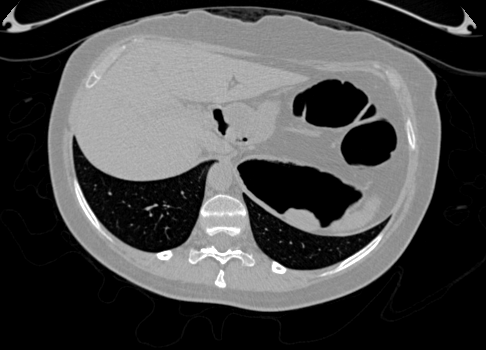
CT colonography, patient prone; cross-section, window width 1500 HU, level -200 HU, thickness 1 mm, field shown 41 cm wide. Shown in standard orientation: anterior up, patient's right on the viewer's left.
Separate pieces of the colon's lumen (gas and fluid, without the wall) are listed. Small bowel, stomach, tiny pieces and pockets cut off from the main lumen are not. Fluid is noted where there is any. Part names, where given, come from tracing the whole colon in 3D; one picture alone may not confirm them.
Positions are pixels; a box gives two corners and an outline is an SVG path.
Level: about 18 cm above the iliac crests. 3 separate pieces of colon lumen.
1. Loop of colon, on the patient's left: x1=293 y1=80 x2=367 y2=126; 3.8 cm wide.
2. Loop of colon, on the patient's left: x1=341 y1=121 x2=395 y2=165; 3.5 cm wide.
3. Loop of colon, on the patient's left: x1=361 y1=105 x2=374 y2=119; 0.7 cm wide.
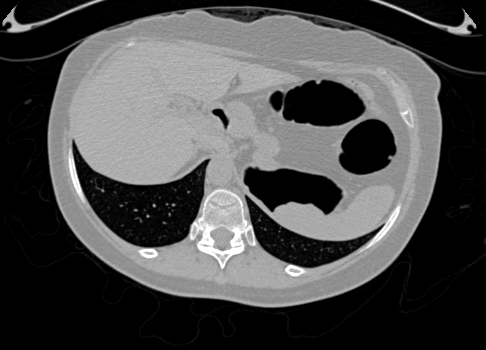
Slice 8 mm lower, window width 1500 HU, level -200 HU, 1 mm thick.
3 separate pieces of colon lumen.
1. Loop of colon, on the patient's left: x1=271 y1=91 x2=282 y2=109; 1.0 cm wide.
2. Loop of colon, on the patient's left: x1=283 y1=80 x2=364 y2=125; 3.6 cm wide.
3. Loop of colon, on the patient's left: x1=339 y1=120 x2=395 y2=173; 3.9 cm wide.
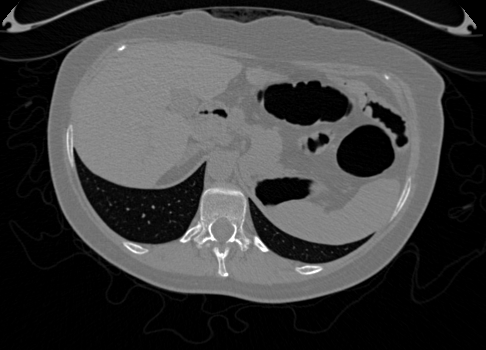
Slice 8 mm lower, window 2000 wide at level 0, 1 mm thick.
Colon lumen: 2 pieces.
1. Loop of colon, on the patient's left: x1=264 y1=81 x2=350 y2=124; 3.3 cm wide.
2. Loop of colon, on the patient's left: x1=337 y1=125 x2=393 y2=176; 4.1 cm wide.